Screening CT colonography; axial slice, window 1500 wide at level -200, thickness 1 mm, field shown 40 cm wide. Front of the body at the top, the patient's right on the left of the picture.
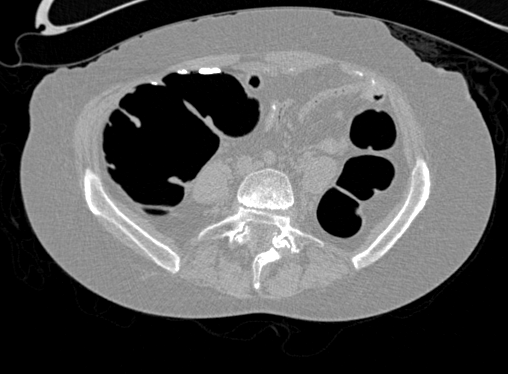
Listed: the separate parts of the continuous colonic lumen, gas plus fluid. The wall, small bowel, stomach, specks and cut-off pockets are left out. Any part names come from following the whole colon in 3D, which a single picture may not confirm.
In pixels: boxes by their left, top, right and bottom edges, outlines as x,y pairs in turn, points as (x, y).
Patient prone (lying on the front): fluid settles along the anterior wall.
The slice lies about 1 cm below the top of the iliac crests. Colon lumen: 4 pieces.
1. Stretch from the ascending colon to the cecum, on the patient's right: outline (201,68,217,68,221,74,233,77,246,97,257,102,257,120,248,132,230,135,217,127,209,114,203,116,183,98,184,106,218,137,218,146,193,178,183,181,171,175,166,179,183,188,176,204,136,201,108,170,116,168,107,161,103,148,104,130,107,124,112,125,110,116,119,110,139,128,140,119,120,106,121,99,140,85,164,87,163,78,167,75,194,74); 5.3 cm wide; a little fluid, contrast-tagged, about 1610 HU, up to 5 mm deep, fluid at (l=198, t=68, r=220, b=74).
2. Sigmoid-descending junction, on the patient's left: (l=317, t=188, r=360, b=237); 2.9 cm wide; gas-filled, no fluid.
3. Sigmoid-descending junction, on the patient's left: (l=337, t=155, r=393, b=199); 2.8 cm wide; gas-filled, no fluid.
4. Sigmoid colon, on the patient's left: (l=350, t=110, r=395, b=149); 2.6 cm wide; no fluid.